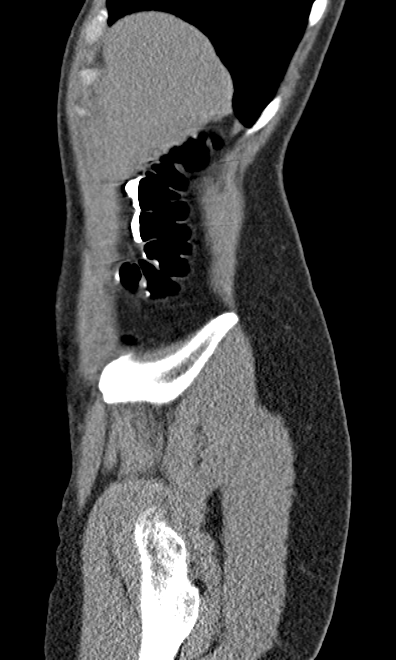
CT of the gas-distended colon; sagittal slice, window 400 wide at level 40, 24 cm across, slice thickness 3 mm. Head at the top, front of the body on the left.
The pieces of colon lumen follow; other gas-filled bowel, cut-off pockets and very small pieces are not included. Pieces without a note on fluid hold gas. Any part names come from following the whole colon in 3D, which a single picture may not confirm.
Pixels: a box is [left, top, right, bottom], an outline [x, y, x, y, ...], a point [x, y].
Patient prone: fluid settles along the front wall.
The plane lies 11 cm right of the midline. 4 separate pieces of colon lumen.
Transverse colon at [122, 265, 139, 284]: 0.8 cm wide. Transverse colon near the right colic (hepatic) flexure at outline [166, 162, 181, 178, 181, 184, 175, 187, 165, 185, 169, 192, 176, 194, 166, 200, 169, 204, 179, 202, 184, 208, 183, 215, 172, 223, 185, 229, 182, 241, 187, 246, 176, 254, 183, 263, 183, 269, 174, 273, 165, 272, 160, 259, 147, 254, 148, 244, 159, 242, 160, 236, 134, 239, 131, 224, 135, 214, 154, 214, 156, 210, 151, 207, 136, 209, 133, 198, 126, 191, 129, 181, 142, 176, 141, 179, 146, 180, 150, 177, 148, 174, 159, 176, 157, 168]: 1.8 cm wide, about 15% fluid, tagged bright, near 1710 HU, fluid at [126, 176, 143, 209] and [131, 214, 141, 240]. Transverse colon at [142, 262, 171, 290]: 0.9 cm wide. Right colic (hepatic) flexure at [173, 142, 198, 163]: 0.9 cm wide.